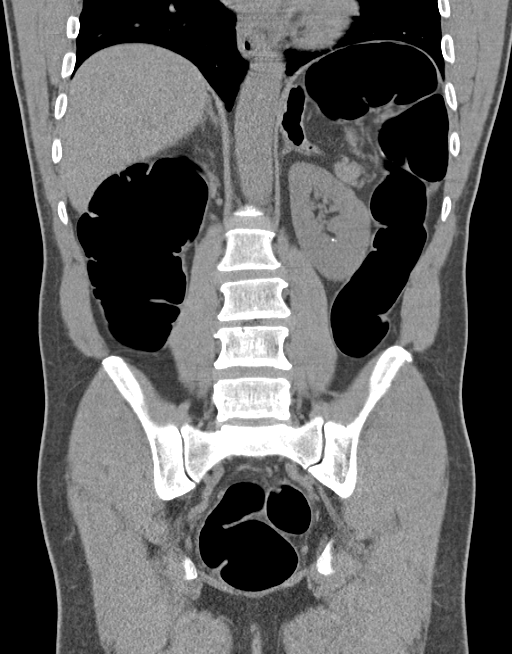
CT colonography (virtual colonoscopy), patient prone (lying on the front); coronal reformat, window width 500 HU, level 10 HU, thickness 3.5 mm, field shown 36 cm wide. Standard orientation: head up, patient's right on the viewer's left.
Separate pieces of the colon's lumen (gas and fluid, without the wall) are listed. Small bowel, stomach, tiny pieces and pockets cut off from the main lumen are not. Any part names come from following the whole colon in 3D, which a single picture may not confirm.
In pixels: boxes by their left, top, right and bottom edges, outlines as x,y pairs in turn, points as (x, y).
6 separate pieces of colon lumen.
1. Loop of colon, on the patient's right: outline (162,159,175,160,200,177,206,197,196,232,183,238,179,250,170,251,172,257,179,258,184,276,180,302,165,297,145,300,150,305,166,305,178,311,168,323,170,328,162,344,145,348,128,344,112,330,104,301,96,296,98,287,89,272,90,262,97,264,99,259,87,255,78,224,84,214,91,220,100,217,90,205,97,190,110,177,116,175,120,179,122,175,130,183,133,177,127,168,143,165,146,177); 5.8 cm wide; gas-filled, no fluid.
2. Loop of colon, near the midline: outline (237,485,257,488,262,496,260,504,218,526,228,530,258,522,282,538,293,550,296,561,289,575,277,584,253,589,234,586,222,576,229,557,226,555,210,565,201,553,202,530,228,489); 4.2 cm wide; gas only.
3. Loop of colon, near the midline: (l=268, t=488, r=309, b=531); 2.6 cm wide; filled with gas.
4. Loop of colon, on the patient's left: (l=306, t=43, r=435, b=118); 3.8 cm wide; gas only.
5. Loop of colon, on the patient's left: outline (395,169,422,184,424,209,420,225,424,240,393,302,384,311,373,314,380,326,387,326,385,332,365,353,348,354,334,336,333,307,368,256,379,250,374,245,377,233,391,228,391,224,374,216,372,199); 3.4 cm wide; gas-filled, no fluid.
6. Loop of colon, on the patient's left: (l=381, t=96, r=447, b=180); 3.4 cm wide; no fluid.